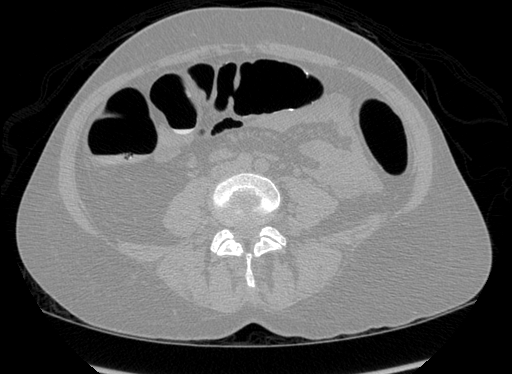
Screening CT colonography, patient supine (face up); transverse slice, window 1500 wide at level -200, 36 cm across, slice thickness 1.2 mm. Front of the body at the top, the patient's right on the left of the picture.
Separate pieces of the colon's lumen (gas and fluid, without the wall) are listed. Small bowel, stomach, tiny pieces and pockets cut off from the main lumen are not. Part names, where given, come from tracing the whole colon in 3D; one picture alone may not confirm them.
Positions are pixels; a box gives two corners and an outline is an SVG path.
Level: at the top of the iliac crests. The open lumen of the colon shows in 5 places.
Cecum, on the patient's right, at x1=89 y1=88 x2=156 y2=160: 2.8 cm wide, under 5% fluid, up to 5 mm deep, fluid at x1=93 y1=154 x2=108 y2=160. Transverse colon, on the patient's right, at outline M171 74L179 77L183 92L194 109L195 123L192 127L178 128L171 126L166 115L151 100L150 92L154 83L161 77Z: 2.3 cm wide, gas, with bright residue at its wall. Transverse colon, on the patient's right, at outline M200 64L208 65L211 67L213 71L212 84L209 95L207 97L208 96L206 91L198 85L189 72V70L192 67Z: 1.4 cm wide, gas only. Transverse colon, near the midline, at x1=215 y1=60 x2=322 y2=114: 3.6 cm wide, filled with gas. Descending colon near the sigmoid colon, on the patient's left, at x1=360 y1=100 x2=406 y2=173: 2.7 cm wide, gas-filled, no fluid.